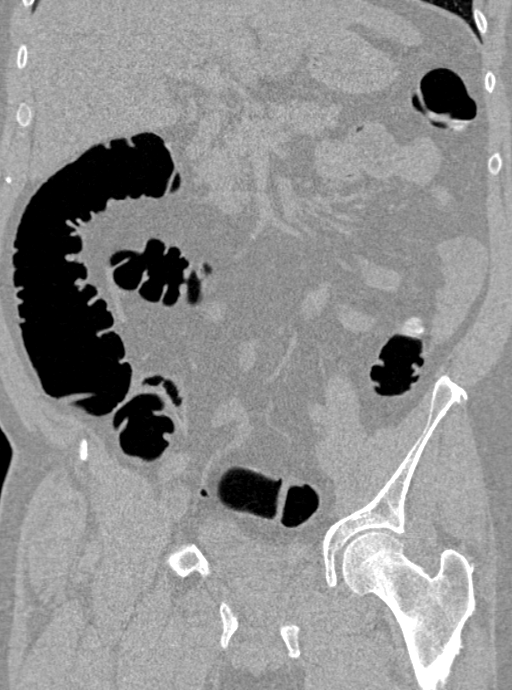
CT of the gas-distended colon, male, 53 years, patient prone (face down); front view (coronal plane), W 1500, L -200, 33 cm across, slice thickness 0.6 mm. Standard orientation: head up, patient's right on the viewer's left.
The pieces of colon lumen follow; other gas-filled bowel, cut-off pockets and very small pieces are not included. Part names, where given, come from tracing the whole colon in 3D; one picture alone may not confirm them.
Pixels: a box is [left, top, right, bottom], an outline [x, y, x, y, ...], a point [x, y].
The open lumen of the colon shows in 8 places.
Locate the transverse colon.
On the patient's right, outline [150, 240, 158, 240, 163, 244, 164, 256, 169, 249, 175, 248, 179, 251, 178, 258, 187, 261, 186, 267, 181, 271, 183, 281, 178, 284, 178, 294, 170, 304, 163, 301, 168, 291, 167, 283, 162, 285, 157, 301, 150, 301, 140, 293, 142, 285, 150, 278, 147, 268, 142, 271, 134, 288, 124, 288, 114, 278, 114, 271, 131, 258, 129, 255, 112, 264, 113, 255, 120, 251, 132, 251, 141, 255], 1.8 cm wide, gas-filled, no fluid; on the patient's right, [188, 273, 198, 301], 0.6 cm wide, gas only.
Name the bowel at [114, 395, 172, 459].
Cecum, 2.4 cm wide, gas only.
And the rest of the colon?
Stretch from the hepatic flexure to the cecum-ascending junction, on the patient's right, outline [142, 133, 159, 137, 172, 163, 163, 193, 110, 196, 103, 209, 88, 211, 89, 219, 64, 220, 80, 249, 63, 258, 85, 269, 85, 277, 73, 284, 78, 292, 91, 285, 96, 291, 87, 306, 103, 300, 112, 318, 95, 336, 116, 334, 123, 348, 117, 362, 130, 368, 122, 399, 97, 415, 77, 404, 94, 392, 53, 396, 43, 387, 20, 325, 26, 319, 17, 294, 24, 287, 14, 281, 15, 241, 27, 206, 49, 178, 99, 145, 110, 150, 111, 141, 123, 140, 133, 148, 132, 137], 4.6 cm wide, filled with gas.
Sigmoid colon, near the midline, [220, 469, 280, 517], 2.7 cm wide, almost all gas.
Sigmoid colon, on the patient's left, [282, 485, 317, 526], 1.9 cm wide, no fluid.
Descending colon near the sigmoid colon, on the patient's left, outline [414, 319, 422, 328, 422, 332, 417, 336, 420, 344, 418, 356, 422, 359, 422, 363, 419, 365, 414, 361, 410, 364, 410, 369, 413, 371, 410, 376, 417, 376, 416, 380, 412, 380, 407, 389, 398, 394, 380, 394, 376, 387, 379, 388, 381, 385, 379, 381, 372, 379, 372, 367, 385, 365, 380, 357, 382, 349, 391, 338, 400, 333, 407, 322], 2.1 cm wide, about 15% fluid, tagged (250 HU), fluid at [397, 322, 422, 340].
Left colic (splenic) flexure, on the patient's left, [421, 69, 475, 118], 2.6 cm wide, gas, with bright residue at its wall.